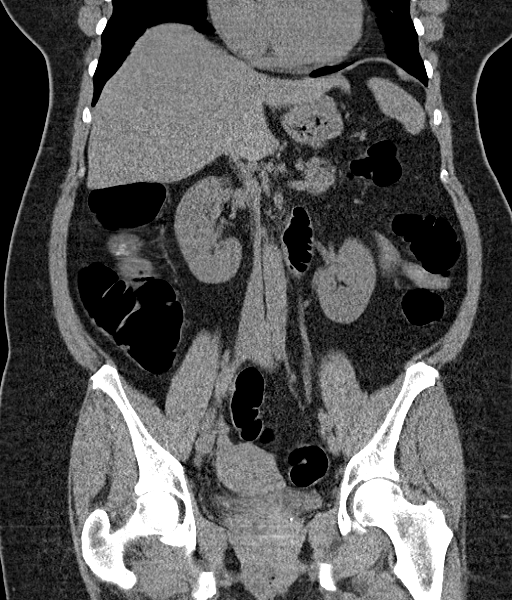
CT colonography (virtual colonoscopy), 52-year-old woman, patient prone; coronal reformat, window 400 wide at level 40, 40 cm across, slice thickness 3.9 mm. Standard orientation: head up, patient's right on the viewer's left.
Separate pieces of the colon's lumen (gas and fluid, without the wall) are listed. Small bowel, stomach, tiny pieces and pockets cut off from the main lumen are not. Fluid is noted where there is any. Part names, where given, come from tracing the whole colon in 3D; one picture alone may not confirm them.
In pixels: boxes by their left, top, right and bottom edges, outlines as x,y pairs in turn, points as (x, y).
Colon lumen: 11 pieces.
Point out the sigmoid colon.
Near the midline, (l=232, t=369, r=262, b=426), 2.0 cm wide; near the midline, (l=243, t=422, r=260, b=438), 0.9 cm wide; on the patient's left, outline (310,447,319,449,325,457,326,466,322,474,310,482,301,485,293,480,291,473,294,469,305,469,308,465,308,456,305,452,299,458,293,461,293,456,295,453,302,451,305,452,306,449), 1.5 cm wide.
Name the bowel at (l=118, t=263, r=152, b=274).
Ascending colon, 0.9 cm wide, fluid-filled, almost no gas, untagged (40 HU).
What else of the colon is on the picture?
Upper cecum or lowest ascending colon, on the patient's right, outline (95,263,115,274,115,280,103,290,97,302,101,302,120,282,123,286,120,296,122,297,128,290,132,301,130,309,119,319,111,332,97,322,96,307,91,313,82,295,82,284,88,268), 2.0 cm wide.
Right colic (hepatic) flexure, on the patient's right, (l=89, t=183, r=164, b=225), 3.1 cm wide.
Ascending colon, on the patient's right, outline (155,301,167,308,174,308,177,303,181,313,178,338,171,347,164,350,173,355,168,366,157,371,144,367,132,354,131,345,125,340,118,340,120,332,131,321,132,315), 3.6 cm wide.
Ascending colon, on the patient's right, (l=139, t=281, r=173, b=299), 1.4 cm wide.
Splenic flexure, on the patient's left, outline (380,142,388,142,392,146,393,152,391,157,400,169,399,176,396,179,383,184,379,184,375,181,375,166,360,174,356,174,351,168,353,162,362,163,366,159,375,159,377,157,368,151,372,146), 1.8 cm wide.
Transverse colon, on the patient's left, outline (397,216,416,216,421,222,430,216,433,218,432,227,436,225,438,219,444,220,453,233,454,241,451,245,457,247,450,265,438,271,427,269,424,261,412,250,413,241,406,240,404,232,397,232,394,229,393,223), 2.9 cm wide.
Descending colon, on the patient's left, (l=404, t=290, r=441, b=324), 2.4 cm wide.